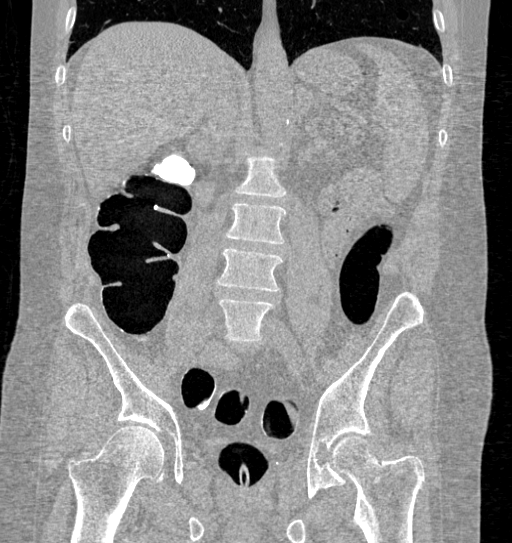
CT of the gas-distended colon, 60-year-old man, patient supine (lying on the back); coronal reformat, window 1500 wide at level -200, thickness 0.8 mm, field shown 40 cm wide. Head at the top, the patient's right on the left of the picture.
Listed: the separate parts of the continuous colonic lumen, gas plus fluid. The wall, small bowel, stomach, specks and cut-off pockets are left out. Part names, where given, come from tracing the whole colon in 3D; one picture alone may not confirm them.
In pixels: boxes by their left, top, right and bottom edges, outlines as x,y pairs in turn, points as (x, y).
6 separate pieces of colon lumen.
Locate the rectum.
Near the midline, outline (233,444,251,446,256,449,266,461,267,467,258,480,250,485,250,472,244,461,240,463,237,471,239,484,235,482,233,477,220,465,219,458,221,452), 1.7 cm wide, gas only.
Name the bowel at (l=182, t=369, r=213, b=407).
Sigmoid colon near the rectum, 2.3 cm wide, gas-filled; some tagged residue lies along the wall.
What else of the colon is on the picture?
Stretch from the ascending colon to the cecum, on the patient's right, outline (174,152,192,169,191,180,179,186,190,198,190,208,180,213,162,206,158,216,163,213,183,221,184,243,172,252,156,242,153,235,149,237,150,243,165,255,142,256,147,261,176,263,176,273,171,276,173,290,159,321,144,332,127,332,109,317,103,302,105,288,120,287,123,283,102,283,91,263,89,242,98,231,112,233,120,228,118,222,99,223,101,204,119,194,132,199,126,191,132,176,148,176,163,182,155,165), 4.0 cm wide, 10% of it is fluid, contrast-tagged, about 1740 HU, fluid at (l=154, t=152, r=192, b=185).
Sigmoid colon, near the midline, outline (233,390,237,392,238,401,241,405,244,403,246,396,248,402,246,408,243,410,243,414,240,419,235,423,228,424,217,419,215,414,222,396), 2.0 cm wide, gas only.
Sigmoid colon, near the midline, outline (272,401,282,404,288,417,291,426,290,429,292,430,286,436,278,437,275,434,272,434,272,431,270,429,270,422,267,419,265,420,264,426,264,414,268,404), 1.6 cm wide, filled with gas.
Descending colon near the sigmoid colon, on the patient's left, outline (381,225,390,232,391,237,389,246,384,253,379,254,380,260,375,265,378,286,373,310,366,321,354,323,342,306,342,266,353,246,369,229,375,226,382,228), 3.1 cm wide, filled with gas.